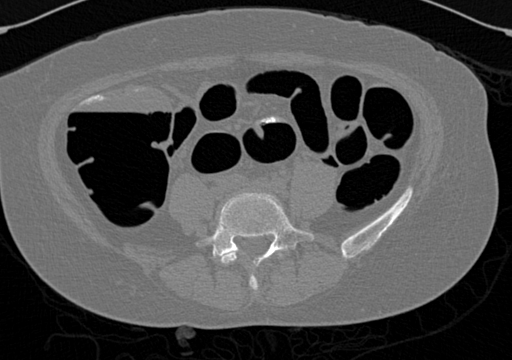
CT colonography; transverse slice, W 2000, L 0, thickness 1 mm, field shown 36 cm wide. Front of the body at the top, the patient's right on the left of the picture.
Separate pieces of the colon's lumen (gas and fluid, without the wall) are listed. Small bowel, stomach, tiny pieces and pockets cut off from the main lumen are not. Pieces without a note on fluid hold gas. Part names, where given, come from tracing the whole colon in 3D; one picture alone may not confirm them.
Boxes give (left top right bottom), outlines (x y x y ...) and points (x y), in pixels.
The fluid lies against the front wall of the bowel, so the patient is prone (face down).
Height: at the iliac crests. The open lumen of the colon shows in 5 places.
1. Cecum, on the patient's right: (67 85 170 225); 5.1 cm wide; fluid fills about 20%, untagged (40 HU), up to 21 mm deep, fluid at (74 85 170 114).
2. Sigmoid colon, near the midline: (192 133 240 172); 2.7 cm wide.
3. Sigmoid colon, near the midline: (243 117 295 162); 2.2 cm wide; 10% of it is fluid, contrast-tagged, about 570 HU, up to 6 mm deep, fluid at (260 117 283 125).
4. Descending colon, on the patient's left: outline (377 155 391 156 398 162 398 173 391 188 381 197 378 199 375 197 371 203 361 208 347 208 348 206 338 201 336 196 343 175 364 164 369 164 370 160); 2.6 cm wide.
5. Descending colon near the sigmoid colon, on the patient's left: (363 88 412 148); 3.0 cm wide.